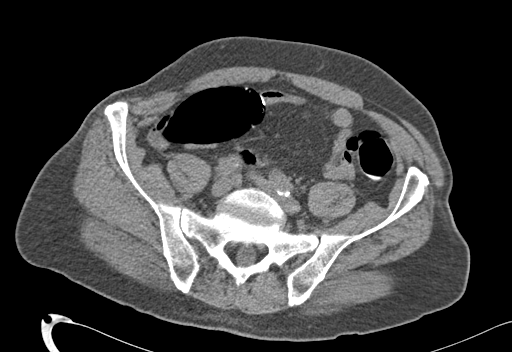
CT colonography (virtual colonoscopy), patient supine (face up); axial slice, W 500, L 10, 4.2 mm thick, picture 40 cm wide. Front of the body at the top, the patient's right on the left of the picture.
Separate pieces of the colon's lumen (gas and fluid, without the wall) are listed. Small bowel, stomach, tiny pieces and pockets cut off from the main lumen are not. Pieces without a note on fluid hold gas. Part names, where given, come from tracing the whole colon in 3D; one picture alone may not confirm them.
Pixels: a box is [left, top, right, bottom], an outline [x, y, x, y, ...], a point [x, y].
The slice lies about 5 cm below the iliac crests. The open lumen of the colon shows in 2 places.
Cecum, on the patient's right, at [166, 88, 262, 141]: 4.0 cm wide, gas-filled; some tagged residue lies along the wall. Sigmoid-descending junction, on the patient's left, at [360, 140, 391, 173]: 2.1 cm wide.